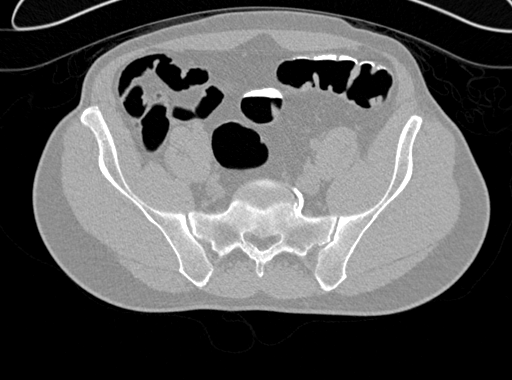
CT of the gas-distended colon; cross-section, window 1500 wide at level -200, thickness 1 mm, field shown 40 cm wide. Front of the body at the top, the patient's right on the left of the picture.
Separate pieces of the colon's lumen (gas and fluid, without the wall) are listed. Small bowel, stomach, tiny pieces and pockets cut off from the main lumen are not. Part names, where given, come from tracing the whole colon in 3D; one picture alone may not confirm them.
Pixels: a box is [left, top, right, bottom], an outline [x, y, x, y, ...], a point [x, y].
Position: prone, as the fluid layers on the front side.
The slice lies about 5 cm below the top of the iliac crests. Colon lumen: 4 pieces.
Sigmoid colon, near the midline, at [212, 123, 267, 168]: 3.3 cm wide, gas-filled, no fluid. Sigmoid colon, near the midline, at [241, 88, 281, 122]: 2.2 cm wide, 30% of it is fluid, tagged (1140 HU), up to 9 mm deep, fluid at [244, 88, 281, 98]. Sigmoid colon, on the patient's left, at [277, 55, 356, 92]: 2.3 cm wide, fluid fills about 10%, contrast-tagged, about 980 HU, up to 5 mm deep, fluid at [309, 55, 353, 61]. Sigmoid colon, on the patient's left, at outline [362, 62, 371, 62, 373, 64, 370, 65, 369, 69, 371, 75, 380, 70, 384, 70, 391, 78, 391, 83, 385, 96, 378, 94, 368, 98, 368, 107, 361, 106, 347, 95, 347, 91, 361, 72]: 1.9 cm wide, gas, with bright residue at its wall.